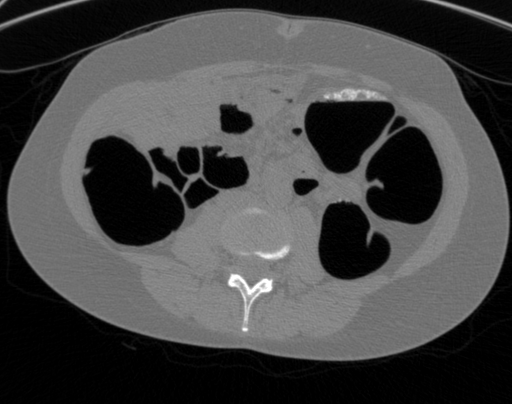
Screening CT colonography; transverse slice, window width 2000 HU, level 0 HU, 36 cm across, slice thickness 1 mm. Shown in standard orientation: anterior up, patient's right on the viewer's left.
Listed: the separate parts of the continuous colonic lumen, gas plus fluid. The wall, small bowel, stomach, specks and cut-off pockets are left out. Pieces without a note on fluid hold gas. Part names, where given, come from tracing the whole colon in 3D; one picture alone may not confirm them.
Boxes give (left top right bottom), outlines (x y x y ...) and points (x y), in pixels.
Patient prone (lying on the front): fluid settles along the anterior wall.
The slice lies about 5 cm above the iliac crests. 5 separate pieces of colon lumen.
1. Colon, on the patient's right: (83 137 183 244); 4.5 cm wide.
2. Colon, on the patient's left: (305 88 393 172); 4.8 cm wide; 15% of it is fluid, tagged (280 HU), up to 11 mm deep, fluid at (312 88 388 102).
3. Colon, on the patient's left: (319 202 389 278); 3.3 cm wide.
4. Colon, on the patient's left: (367 127 441 223); 4.1 cm wide.
5. Colon, on the patient's left: (389 117 404 132); 0.6 cm wide.